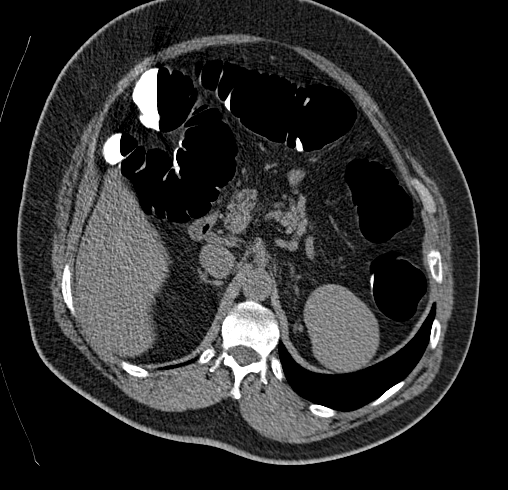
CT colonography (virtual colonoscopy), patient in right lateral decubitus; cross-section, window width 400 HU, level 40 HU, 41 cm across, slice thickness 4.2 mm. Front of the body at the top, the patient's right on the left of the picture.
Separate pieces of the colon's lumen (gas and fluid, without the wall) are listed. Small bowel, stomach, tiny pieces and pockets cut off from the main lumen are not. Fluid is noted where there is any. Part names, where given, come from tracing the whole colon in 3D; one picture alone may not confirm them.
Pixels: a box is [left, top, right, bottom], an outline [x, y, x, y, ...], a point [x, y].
The slice lies about 13 cm above the top of the iliac crests. Colon lumen: 10 pieces.
Right colic (hepatic) flexure, on the patient's right, at [106, 135, 122, 162]: 1.1 cm wide, fluid-filled, almost no gas, contrast-tagged, about 870 HU. Right colic (hepatic) flexure, on the patient's right, at [121, 135, 136, 154]: 1.1 cm wide, gas, with bright residue at its wall. Transverse colon running into the right colic (hepatic) flexure, on the patient's right, at outline [213, 124, 224, 124, 230, 131, 234, 165, 231, 177, 221, 186, 212, 187, 217, 194, 208, 201, 209, 208, 194, 217, 185, 207, 183, 211, 188, 217, 183, 221, 169, 218, 165, 207, 163, 215, 151, 202, 147, 208, 136, 183, 122, 171, 122, 163, 139, 147, 143, 149, 142, 162, 131, 174, 134, 176, 146, 169, 147, 154, 157, 151, 170, 164, 160, 181, 164, 183, 172, 170, 180, 181, 177, 152, 188, 151, 183, 145, 187, 131]: 3.9 cm wide, gas, with bright residue at its wall. Loop of colon, on the patient's right, at outline [151, 70, 157, 70, 155, 77, 156, 114, 152, 115, 153, 121, 149, 126, 142, 121, 141, 117, 146, 115, 134, 100, 133, 94, 135, 91, 139, 90, 136, 87, 143, 76]: 1.6 cm wide, fluid-filled, almost no gas, tagged bright, near 930 HU. Transverse colon, on the patient's right, at [158, 69, 192, 130]: 2.4 cm wide. Transverse colon, on the patient's right, at outline [210, 109, 213, 109, 216, 112, 218, 116, 217, 118, 186, 125, 190, 119]: 0.8 cm wide. Transverse colon, on the patient's right, at [202, 62, 221, 87]: 1.3 cm wide. Transverse colon, on the patient's left, at outline [230, 66, 266, 75, 267, 82, 271, 76, 277, 77, 277, 83, 284, 79, 289, 88, 295, 86, 294, 98, 299, 89, 303, 91, 302, 108, 313, 98, 307, 91, 312, 86, 339, 91, 350, 101, 354, 119, 346, 131, 317, 148, 305, 149, 297, 135, 294, 145, 288, 145, 288, 129, 283, 141, 271, 139, 251, 129, 232, 111, 231, 97, 238, 74, 224, 98, 219, 95, 219, 85]: 4.3 cm wide, gas-filled; some tagged residue lies along the wall. Transverse colon, on the patient's left, at [348, 161, 409, 241]: 3.9 cm wide. Descending colon, on the patient's left, at [374, 260, 425, 319]: 3.7 cm wide, gas-filled; some tagged residue lies along the wall.
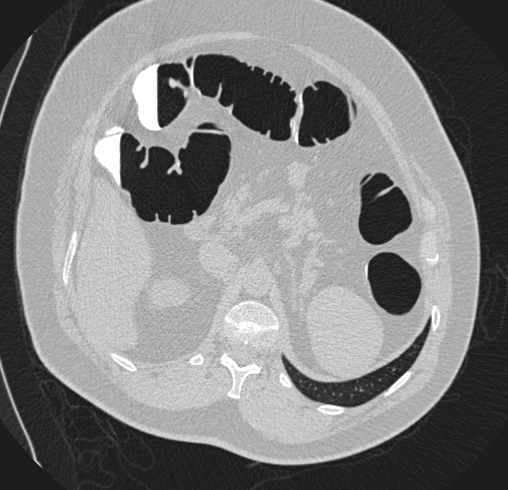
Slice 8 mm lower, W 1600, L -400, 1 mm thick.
9 separate pieces of colon lumen.
Right colic (hepatic) flexure, on the patient's right, at outline [119, 135, 117, 146, 117, 179, 114, 173, 103, 164, 99, 157, 96, 155, 96, 148, 102, 140]: 1.8 cm wide, filled with fluid, tagged (830 HU). Transverse colon running into the right colic (hepatic) flexure, on the patient's right, at [121, 133, 230, 223]: 3.8 cm wide. Loop of colon, on the patient's right, at outline [152, 66, 156, 66, 155, 118, 159, 128, 156, 129, 145, 126, 141, 121, 139, 117, 139, 103, 133, 92, 137, 78, 141, 73]: 1.8 cm wide, fluid-filled, almost no gas, tagged bright, near 960 HU. Transverse colon, on the patient's right, at [158, 63, 189, 126]: 2.1 cm wide, gas, with bright residue at its wall. Transverse colon, across the midline, at outline [211, 54, 234, 58, 250, 66, 251, 71, 258, 67, 264, 76, 270, 72, 271, 83, 277, 76, 280, 85, 285, 82, 290, 87, 296, 107, 289, 119, 288, 138, 273, 139, 269, 129, 261, 133, 238, 119, 232, 113, 233, 103, 225, 106, 219, 101, 221, 82, 214, 96, 201, 92, 194, 82, 195, 61, 200, 55]: 4.0 cm wide, gas, with bright residue at its wall. Transverse colon, on the patient's right, at [198, 123, 216, 128]: 0.5 cm wide. Transverse colon, on the patient's left, at [299, 81, 349, 146]: 3.6 cm wide, gas, with bright residue at its wall. Transverse colon, on the patient's left, at [359, 173, 411, 244]: 3.4 cm wide. Descending colon, on the patient's left, at [368, 252, 420, 314]: 3.9 cm wide.
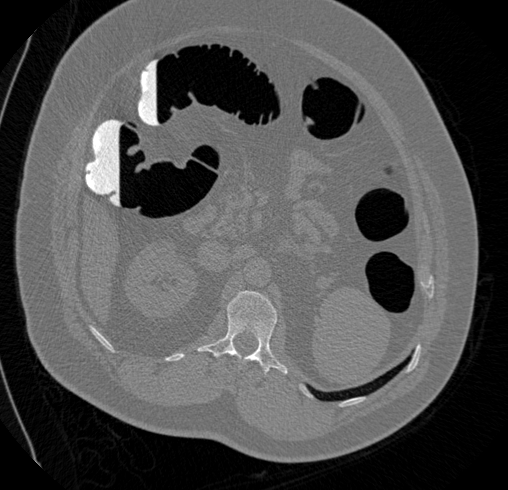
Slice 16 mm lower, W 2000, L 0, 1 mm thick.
7 separate pieces of colon lumen.
Right colic (hepatic) flexure, on the patient's right, at outline [111, 120, 119, 123, 119, 187, 123, 125, 138, 139, 125, 153, 133, 156, 140, 150, 144, 156, 135, 165, 135, 173, 163, 162, 184, 169, 192, 160, 217, 175, 209, 190, 189, 208, 159, 217, 142, 214, 140, 205, 132, 211, 123, 210, 110, 198, 116, 194, 115, 189, 107, 193, 93, 190, 86, 181, 86, 174, 91, 171, 86, 167, 96, 159, 93, 137, 103, 123]: 4.1 cm wide, fluid fills about 30%, contrast-tagged, about 830 HU, fluid at [86, 120, 132, 211]. Loop of colon, on the patient's right, at [138, 61, 157, 124]: 1.4 cm wide, fluid-filled, almost no gas, tagged bright, near 890 HU. Transverse colon, near the midline, at [157, 44, 279, 124]: 4.3 cm wide. Transverse colon near the right colic (hepatic) flexure, on the patient's right, at outline [203, 145, 209, 146, 217, 153, 218, 164, 216, 168, 192, 155, 192, 153, 198, 147]: 1.3 cm wide. Transverse colon, on the patient's left, at [302, 78, 357, 138]: 3.8 cm wide. Transverse colon, on the patient's left, at [355, 188, 408, 240]: 4.0 cm wide. Descending colon, on the patient's left, at [366, 252, 413, 312]: 3.7 cm wide.